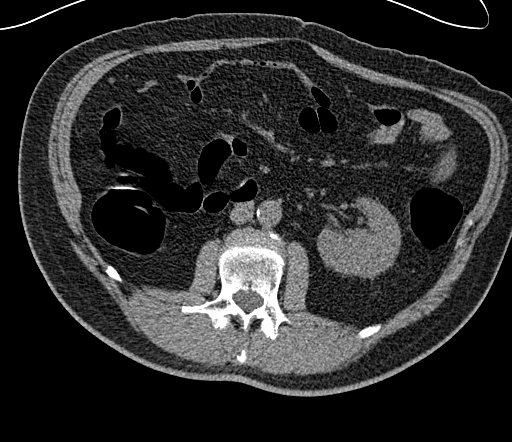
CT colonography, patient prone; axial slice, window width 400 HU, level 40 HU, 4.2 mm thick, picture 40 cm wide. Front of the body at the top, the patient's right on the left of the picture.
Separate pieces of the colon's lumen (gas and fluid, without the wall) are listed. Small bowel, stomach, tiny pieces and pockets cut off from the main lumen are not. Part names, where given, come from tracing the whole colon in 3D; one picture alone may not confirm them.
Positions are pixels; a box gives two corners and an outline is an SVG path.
The slice lies about 8 cm above the iliac crests. 2 separate pieces of colon lumen.
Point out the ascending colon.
On the patient's right, x1=93 y1=190 x2=163 y2=251, 3.2 cm wide, gas-filled; some tagged residue lies along the wall.
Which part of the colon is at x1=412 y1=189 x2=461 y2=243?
Descending colon, 3.5 cm wide, no fluid.